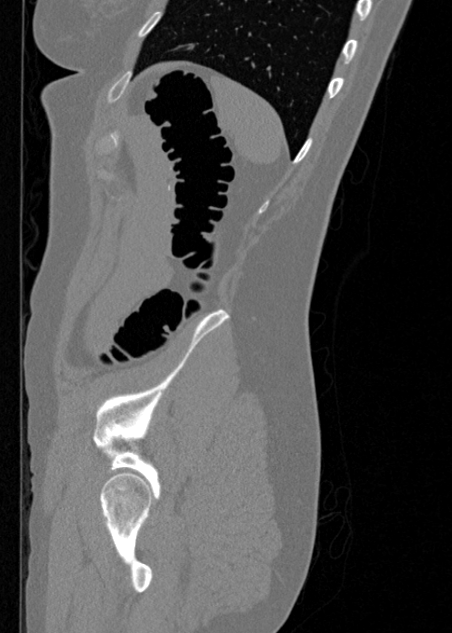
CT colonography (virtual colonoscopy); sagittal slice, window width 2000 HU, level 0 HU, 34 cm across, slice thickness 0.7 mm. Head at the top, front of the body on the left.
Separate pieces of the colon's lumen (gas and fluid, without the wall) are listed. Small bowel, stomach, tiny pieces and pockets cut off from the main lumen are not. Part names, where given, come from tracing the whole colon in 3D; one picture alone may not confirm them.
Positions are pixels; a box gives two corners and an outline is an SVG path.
Position: prone, as the fluid layers on the front side.
The plane lies 10 cm left of the midline. The open lumen of the colon shows in 4 places.
| Part | Place | Width | Content |
| --- | --- | --- | --- |
| sigmoid-descending junction | x1=111 y1=346 x2=127 y2=360 | 0.6 cm | gas-filled, no fluid |
| sigmoid-descending junction | outline M164 289L180 295V319L173 330L167 324L161 327L165 332L160 334L165 339L162 344L133 356L115 341V335L131 314L140 311L146 299Z | 2.8 cm | no fluid |
| descending colon running into the splenic flexure | outline M173 71L192 73L205 85L211 107L201 113L212 112L220 130L208 137H223L222 147L231 155L219 165L233 169L231 180H216L227 185L216 193L225 195L226 203L207 207L221 216L207 221L211 231L199 232L212 249L195 268L184 260L196 251L176 256L166 237L180 222L166 211L177 203L176 183L185 181L174 169L182 157L171 160L175 149L162 147L161 130L172 124H156L145 109L146 101L158 96L154 88Z | 3.5 cm | a little fluid, untagged (40 HU), up to 13 mm deep, fluid at x1=166 y1=204 x2=183 y2=221 and x1=166 y1=228 x2=173 y2=242 |
| descending colon near the sigmoid colon | x1=186 y1=300 x2=198 y2=316 | 0.7 cm | gas-filled, no fluid |